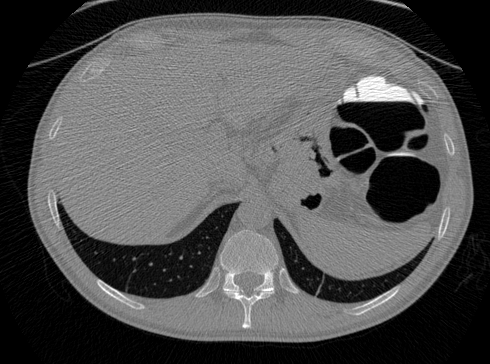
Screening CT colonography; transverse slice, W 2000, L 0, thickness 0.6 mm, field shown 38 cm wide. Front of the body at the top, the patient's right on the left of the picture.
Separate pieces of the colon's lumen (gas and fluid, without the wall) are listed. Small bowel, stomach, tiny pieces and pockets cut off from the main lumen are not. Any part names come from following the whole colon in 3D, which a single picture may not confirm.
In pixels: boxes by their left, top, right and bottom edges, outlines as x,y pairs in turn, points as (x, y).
The fluid lies against the anterior wall of the bowel, so the patient is prone.
The slice lies about 17 cm above the top of the iliac crests. The open lumen of the colon shows in 5 places.
1. Colon, on the patient's left: (l=330, t=127, r=367, b=156); 1.8 cm wide; gas-filled, no fluid.
2. Colon, on the patient's left: outline (369,76,383,77,388,83,416,93,426,107,425,110,422,105,416,106,423,126,403,131,401,145,395,149,378,148,366,130,339,114,337,101,349,87); 4.3 cm wide; 40% of it is fluid, contrast-tagged, about 860 HU, up to 25 mm deep, fluid at (l=337, t=76, r=423, b=107).
3. Colon, on the patient's left: outline (368,148,373,149,374,160,365,170,361,172,349,170,340,162,342,159); 1.5 cm wide; no fluid.
4. Colon, on the patient's left: (l=366, t=153, r=439, b=221); 4.8 cm wide; gas only.
5. Colon, on the patient's left: (l=408, t=135, r=427, b=148); 0.9 cm wide; gas only.